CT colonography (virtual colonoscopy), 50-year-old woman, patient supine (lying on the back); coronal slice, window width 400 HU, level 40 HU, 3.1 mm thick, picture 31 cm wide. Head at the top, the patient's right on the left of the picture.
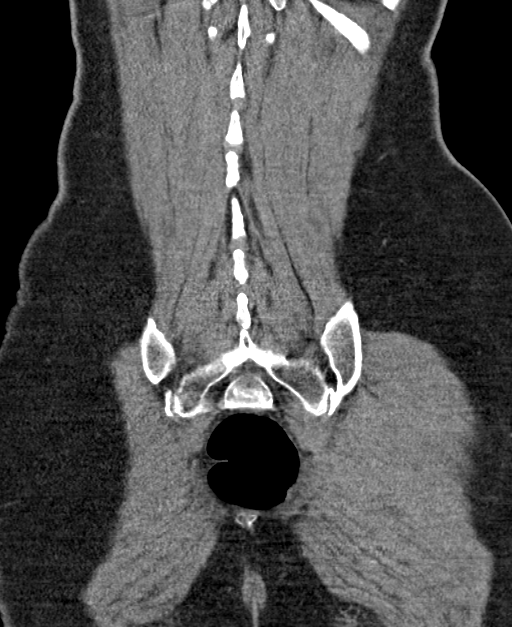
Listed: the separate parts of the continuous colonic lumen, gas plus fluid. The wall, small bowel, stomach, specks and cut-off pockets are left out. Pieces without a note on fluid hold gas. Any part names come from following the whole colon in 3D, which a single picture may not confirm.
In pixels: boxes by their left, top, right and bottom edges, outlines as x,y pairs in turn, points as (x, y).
The open lumen of the colon shows in one place.
1. Loop of colon, near the midline: (l=209, t=417, r=296, b=506); 4.0 cm wide.